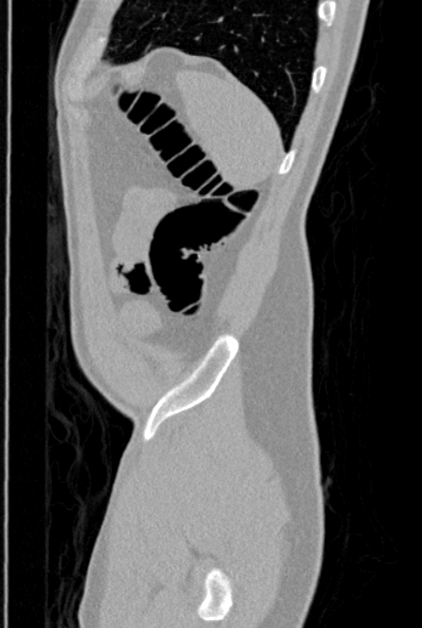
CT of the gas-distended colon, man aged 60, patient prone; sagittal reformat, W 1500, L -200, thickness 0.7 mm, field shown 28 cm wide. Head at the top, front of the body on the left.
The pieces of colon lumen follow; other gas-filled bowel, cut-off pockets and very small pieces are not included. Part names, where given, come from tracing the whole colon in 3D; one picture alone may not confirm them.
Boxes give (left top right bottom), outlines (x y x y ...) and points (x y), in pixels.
The plane lies 13 cm left of the midline. 10 separate pieces of colon lumen.
| Part | Place | Width | Content |
| --- | --- | --- | --- |
| splenic flexure | (119 92 136 111) | 0.8 cm | filled with gas |
| splenic flexure | outline (143 92 148 92 149 94 156 95 159 97 159 99 154 104 152 110 137 123 135 123 129 118 128 114 132 110) | 1.1 cm | no fluid |
| descending colon running into the splenic flexure | outline (161 104 165 104 171 111 173 111 173 116 166 120 159 127 155 128 150 133 145 133 141 130 141 126 146 122 150 115) | 1.0 cm | filled with gas |
| descending colon near the splenic flexure | outline (172 121 176 121 182 126 182 131 190 141 180 151 173 154 169 158 164 159 161 156 162 149 160 148 159 150 156 150 150 138 157 132 166 128) | 1.7 cm | gas only |
| descending colon | outline (214 199 220 199 230 211 244 216 217 241 199 244 198 249 179 249 182 260 196 255 194 260 202 267 197 275 201 284 198 299 172 310 171 300 161 291 152 269 150 250 154 233 173 211) | 2.7 cm | filled with gas |
| descending colon | outline (193 146 197 146 200 149 200 151 204 154 203 157 184 170 181 174 175 176 168 168 168 164 179 155 186 152 187 149) | 1.0 cm | filled with gas |
| descending colon | outline (206 160 208 160 215 169 213 173 194 190 190 186 183 184 182 180 184 177 197 168 199 165 204 163) | 1.0 cm | gas-filled, no fluid |
| descending colon | (199 175 220 193) | 0.4 cm | filled with gas |
| descending colon | (213 183 231 195) | 0.6 cm | no fluid |
| descending colon | (228 191 257 210) | 1.1 cm | no fluid |